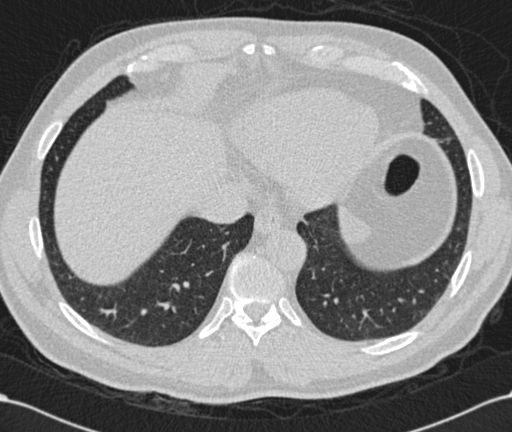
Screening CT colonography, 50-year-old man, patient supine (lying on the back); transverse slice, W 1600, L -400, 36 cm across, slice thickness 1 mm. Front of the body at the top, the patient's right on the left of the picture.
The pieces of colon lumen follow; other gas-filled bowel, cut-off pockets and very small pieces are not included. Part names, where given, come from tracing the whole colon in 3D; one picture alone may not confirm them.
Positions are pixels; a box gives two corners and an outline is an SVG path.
Height: about 22 cm above the top of the iliac crests. One piece of colon lumen.
| Part | Side | Place | Width | Content |
| --- | --- | --- | --- | --- |
| splenic flexure | on the patient's left | x1=386 y1=155 x2=418 y2=194 | 2.0 cm | no fluid |